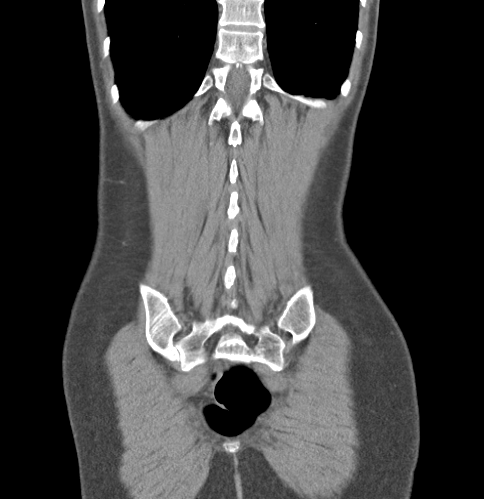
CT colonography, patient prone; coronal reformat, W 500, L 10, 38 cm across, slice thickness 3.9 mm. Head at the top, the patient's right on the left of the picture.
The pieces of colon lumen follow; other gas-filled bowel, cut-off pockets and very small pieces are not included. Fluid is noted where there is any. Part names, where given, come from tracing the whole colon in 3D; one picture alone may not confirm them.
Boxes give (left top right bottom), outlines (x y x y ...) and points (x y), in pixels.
One piece of colon lumen.
Rectum near the sigmoid colon, near the midline, at outline (235 372 251 374 266 392 268 400 250 422 236 432 227 433 212 424 208 410 216 407 229 413 231 411 223 402 218 401 215 392 219 381 223 377 231 377): 3.0 cm wide.